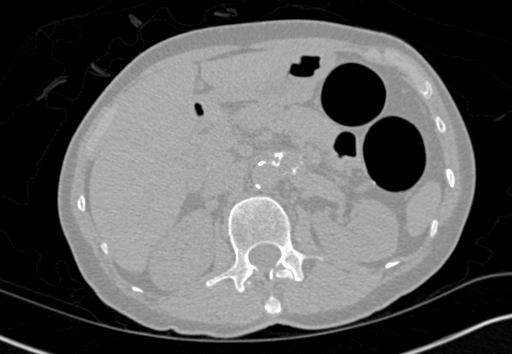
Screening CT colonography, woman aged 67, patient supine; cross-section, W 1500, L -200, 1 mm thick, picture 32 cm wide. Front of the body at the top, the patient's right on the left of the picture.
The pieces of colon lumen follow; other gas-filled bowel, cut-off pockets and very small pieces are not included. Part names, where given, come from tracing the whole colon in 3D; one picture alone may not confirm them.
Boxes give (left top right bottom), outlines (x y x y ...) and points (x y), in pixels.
Level: about 9 cm above the top of the iliac crests. 2 separate pieces of colon lumen.
| Part | Side | Place | Width | Content |
| --- | --- | --- | --- | --- |
| splenic flexure | on the patient's left | (322 63 384 125) | 3.8 cm | gas only |
| descending colon running into the splenic flexure | on the patient's left | (364 117 424 191) | 3.7 cm | gas only |